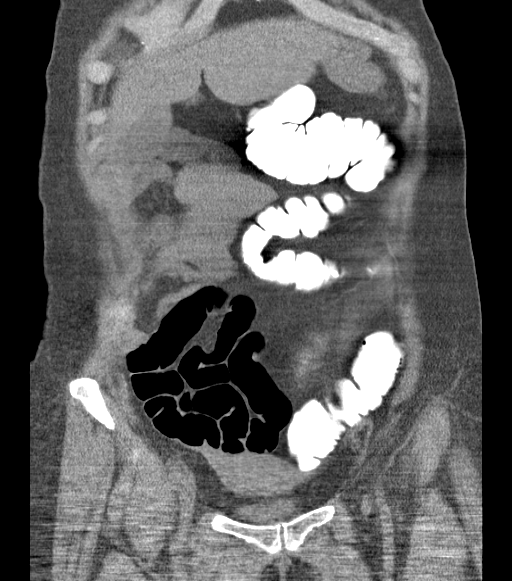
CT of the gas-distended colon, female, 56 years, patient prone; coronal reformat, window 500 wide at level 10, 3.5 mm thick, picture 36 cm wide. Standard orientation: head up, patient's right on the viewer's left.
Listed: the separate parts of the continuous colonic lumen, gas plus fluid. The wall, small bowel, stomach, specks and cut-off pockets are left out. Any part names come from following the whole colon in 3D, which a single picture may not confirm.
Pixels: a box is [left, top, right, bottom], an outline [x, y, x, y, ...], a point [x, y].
4 separate pieces of colon lumen.
Transverse colon, near the midline, at outline [308, 198, 314, 199, 324, 214, 318, 229, 311, 235, 301, 230, 291, 235, 270, 233, 257, 254, 262, 264, 271, 263, 285, 251, 296, 256, 312, 255, 325, 267, 327, 274, 315, 283, 300, 286, 294, 280, 268, 278, 257, 273, 247, 261, 245, 249, 254, 226, 266, 231, 259, 223, 260, 216, 269, 209, 287, 214, 286, 205, 290, 200, 297, 199, 305, 204]: 2.1 cm wide, fluid-filled, almost no gas, tagged (1280 HU). Transverse colon, on the patient's left, at outline [297, 85, 306, 86, 314, 102, 308, 117, 294, 125, 306, 126, 312, 119, 330, 113, 341, 119, 371, 122, 385, 136, 393, 150, 393, 164, 371, 189, 353, 188, 344, 173, 325, 176, 314, 183, 292, 182, 267, 173, 248, 157, 250, 110]: 4.2 cm wide, filled with fluid, tagged (990 HU). Sigmoid colon near the descending colon, on the patient's left, at outline [376, 332, 392, 334, 403, 346, 390, 386, 379, 403, 356, 423, 342, 426, 333, 448, 318, 458, 316, 466, 301, 469, 291, 453, 288, 437, 296, 414, 312, 401, 321, 406, 336, 403, 332, 396, 335, 384, 354, 380, 352, 367, 359, 351, 366, 338]: 3.3 cm wide, filled with fluid, tagged (950 HU). Transverse colon, on the patient's left, at [326, 197, 339, 208]: 0.8 cm wide, fluid-filled, almost no gas, contrast-tagged, about 570 HU.